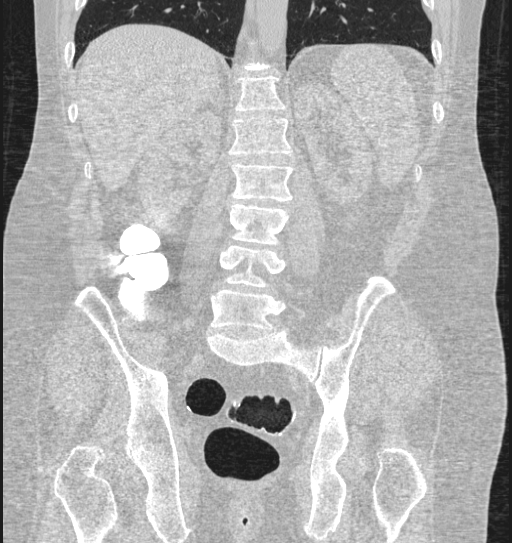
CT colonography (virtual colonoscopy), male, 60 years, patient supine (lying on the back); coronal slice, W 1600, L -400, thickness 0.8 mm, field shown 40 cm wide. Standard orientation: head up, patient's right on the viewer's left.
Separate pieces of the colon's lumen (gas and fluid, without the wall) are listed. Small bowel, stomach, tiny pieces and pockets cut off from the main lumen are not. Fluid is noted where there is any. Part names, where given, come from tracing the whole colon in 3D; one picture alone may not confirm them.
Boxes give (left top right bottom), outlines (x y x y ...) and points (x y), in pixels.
The open lumen of the colon shows in 4 places.
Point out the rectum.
Near the midline, (204 427 278 480), 3.7 cm wide.
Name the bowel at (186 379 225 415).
Rectosigmoid region, 2.8 cm wide.
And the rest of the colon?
Cecum near the ascending colon, on the patient's right, outline (132 223 150 225 157 229 159 241 154 249 163 256 167 265 167 277 163 286 145 293 142 306 136 311 127 309 119 299 121 287 132 276 120 262 112 259 119 252 120 236 126 226), 2.9 cm wide, fluid-filled, almost no gas, contrast-tagged, about 2270 HU.
Sigmoid colon, near the midline, outline (246 396 247 398 249 396 250 398 256 396 261 402 265 396 269 396 273 398 275 404 282 401 282 399 285 400 289 405 290 419 279 431 269 431 263 425 256 427 251 423 249 425 247 422 237 420 237 416 232 416 230 413 233 411 234 415 237 413 237 410 241 409 239 408), 2.1 cm wide, gas, with bright residue at its wall.